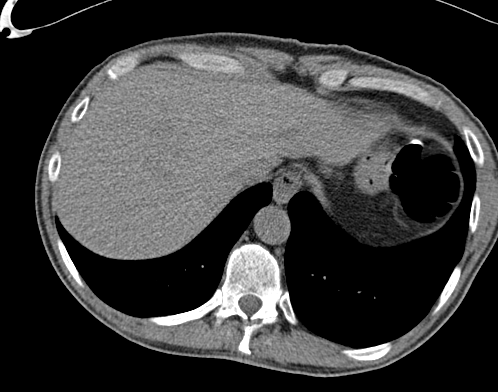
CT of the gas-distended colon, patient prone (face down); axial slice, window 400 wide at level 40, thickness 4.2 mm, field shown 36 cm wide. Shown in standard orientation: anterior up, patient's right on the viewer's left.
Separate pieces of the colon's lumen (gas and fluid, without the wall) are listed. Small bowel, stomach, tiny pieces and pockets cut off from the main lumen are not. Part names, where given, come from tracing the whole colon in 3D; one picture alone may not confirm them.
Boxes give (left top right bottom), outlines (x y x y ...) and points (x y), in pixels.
The slice lies about 17 cm above the top of the iliac crests. One piece of colon lumen.
| Part | Side | Place | Width | Content |
| --- | --- | --- | --- | --- |
| splenic flexure | on the patient's left | outline (410 146 418 147 418 165 440 159 447 165 441 170 454 175 456 186 453 199 439 197 437 200 447 205 438 214 419 210 424 217 414 215 405 205 406 192 394 187 392 178 398 179 399 175 393 170 393 165 403 150) | 2.9 cm | no fluid |